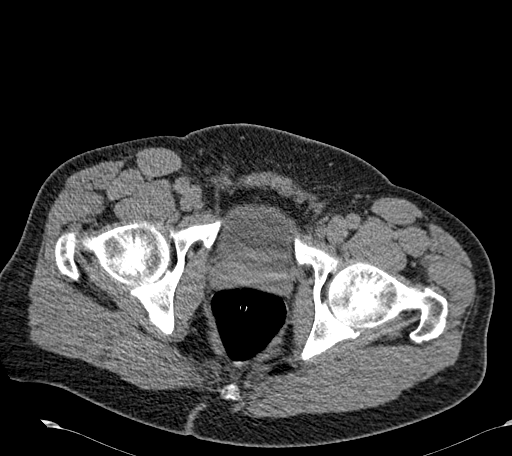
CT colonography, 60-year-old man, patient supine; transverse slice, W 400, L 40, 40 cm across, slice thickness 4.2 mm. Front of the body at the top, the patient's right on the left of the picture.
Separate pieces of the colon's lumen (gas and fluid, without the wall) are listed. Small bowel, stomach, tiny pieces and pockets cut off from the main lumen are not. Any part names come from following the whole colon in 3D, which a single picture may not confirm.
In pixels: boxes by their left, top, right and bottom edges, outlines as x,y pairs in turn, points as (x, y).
Height: about 16 cm below the top of the iliac crests. The open lumen of the colon shows in one place.
1. Colonic loop, near the midline: (l=213, t=291, r=284, b=358); 4.4 cm wide; no fluid.
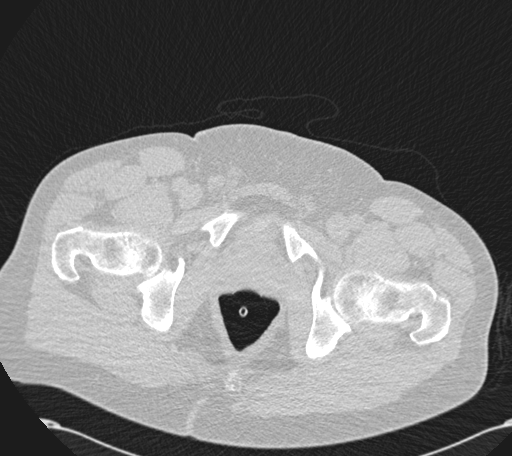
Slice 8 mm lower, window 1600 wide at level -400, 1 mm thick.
The open lumen of the colon shows in one place.
1. Rectum, near the midline: outline (237,292,251,292,261,298,275,301,278,305,276,314,266,328,253,342,241,349,236,348,230,339,219,301,221,296,230,296); 3.6 cm wide; no fluid.
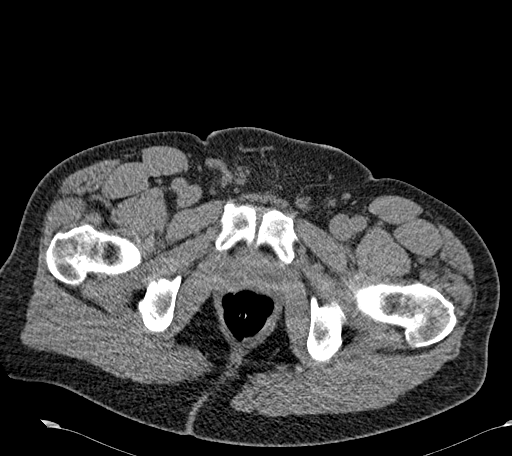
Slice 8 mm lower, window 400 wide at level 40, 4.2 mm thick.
Colon lumen: one piece.
1. Rectum, near the midline: (l=223, t=294, r=272, b=335); 3.1 cm wide; gas only.